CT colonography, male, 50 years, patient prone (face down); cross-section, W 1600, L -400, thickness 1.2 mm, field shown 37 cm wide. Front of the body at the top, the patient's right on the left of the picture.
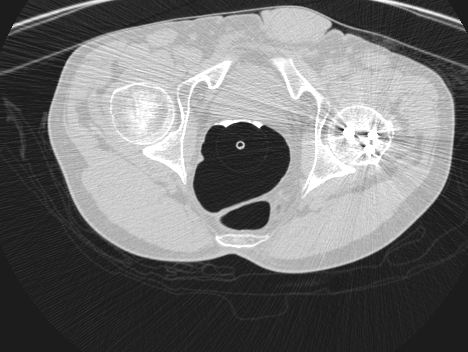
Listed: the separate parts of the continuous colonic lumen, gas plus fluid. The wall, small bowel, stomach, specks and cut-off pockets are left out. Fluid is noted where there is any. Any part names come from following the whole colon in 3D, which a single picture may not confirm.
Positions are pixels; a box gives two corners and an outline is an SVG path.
Height: about 15 cm below the top of the iliac crests. Colon lumen: 2 pieces.
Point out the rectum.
Across the midline, x1=194 y1=120 x2=289 y2=211, 6.1 cm wide, under 5% fluid, tagged bright, near 1130 HU, up to 6 mm deep, fluid at x1=216 y1=120 x2=238 y2=127 and x1=250 y1=122 x2=261 y2=128.
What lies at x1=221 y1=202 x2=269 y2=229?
Rectosigmoid region, 2.0 cm wide.
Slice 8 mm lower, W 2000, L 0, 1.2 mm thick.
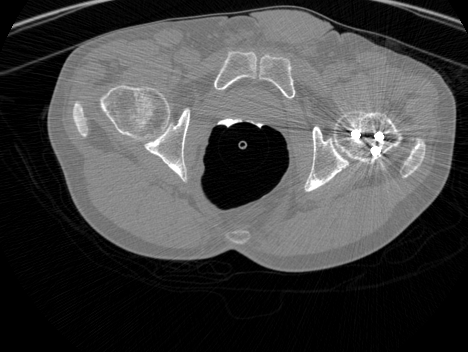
The open lumen of the colon shows in one place.
1. Rectum, across the midline: x1=202 y1=119 x2=288 y2=208; 5.9 cm wide; under 5% fluid, tagged bright, near 1190 HU, up to 7 mm deep, fluid at x1=217 y1=119 x2=240 y2=127.
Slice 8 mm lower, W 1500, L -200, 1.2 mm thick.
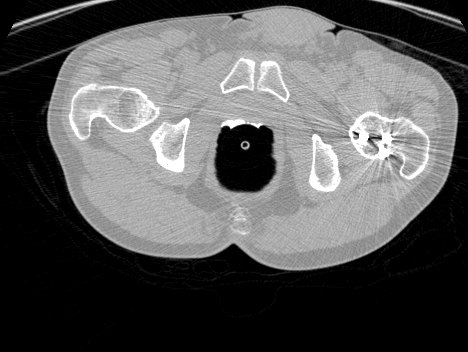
The open lumen of the colon shows in one place.
1. Rectum, near the midline: x1=216 y1=120 x2=274 y2=190; 4.3 cm wide; 5% of it is fluid, contrast-tagged, about 1050 HU, up to 8 mm deep, fluid at x1=221 y1=120 x2=248 y2=129 and x1=252 y1=123 x2=261 y2=128.